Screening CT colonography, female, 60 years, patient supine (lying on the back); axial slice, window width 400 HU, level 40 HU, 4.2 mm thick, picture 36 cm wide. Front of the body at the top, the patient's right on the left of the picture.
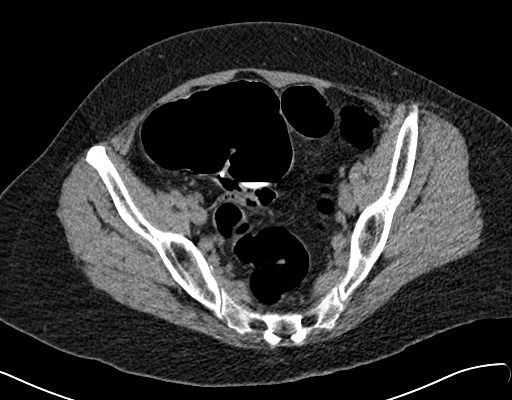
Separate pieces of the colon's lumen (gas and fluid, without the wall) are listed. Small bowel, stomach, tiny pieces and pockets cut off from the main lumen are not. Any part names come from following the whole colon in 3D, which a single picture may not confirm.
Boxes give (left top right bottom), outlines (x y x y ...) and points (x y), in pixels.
Height: about 8 cm below the iliac crests. 5 separate pieces of colon lumen.
| Part | Side | Place | Width | Content |
| --- | --- | --- | --- | --- |
| loop of colon | on the patient's right | (142 82 290 179) | 4.9 cm | gas-filled; some tagged residue lies along the wall |
| loop of colon | on the patient's right | (217 207 240 225) | 1.1 cm | filled with gas |
| loop of colon | near the midline | outline (275 230 283 230 294 238 305 252 307 261 302 276 294 284 272 299 266 299 255 291 252 278 265 269 284 267 286 258 280 255 256 264 251 259 242 259 237 246 247 236 252 240 261 233) | 2.0 cm | gas only |
| loop of colon | on the patient's left | (283 87 331 135) | 2.7 cm | filled with gas |
| loop of colon | on the patient's left | (343 113 368 143) | 1.7 cm | no fluid |
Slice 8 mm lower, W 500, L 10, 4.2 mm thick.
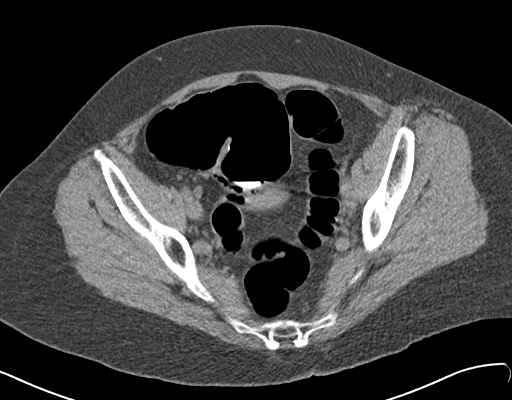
11 separate pieces of colon lumen.
| Part | Side | Place | Width | Content |
| --- | --- | --- | --- | --- |
| loop of colon | near the midline | (148 84 289 179) | 4.2 cm | gas, with bright residue at its wall |
| loop of colon | near the midline | (213 206 239 232) | 1.8 cm | filled with gas |
| loop of colon | near the midline | (225 235 240 248) | 0.7 cm | filled with gas |
| loop of colon | near the midline | outline (289 250 299 251 305 256 306 274 292 288 283 284 280 288 287 295 283 306 271 313 265 313 256 306 249 295 245 284 246 276 254 267 282 260) | 2.5 cm | gas-filled, no fluid |
| loop of colon | on the patient's left | (287 92 335 135) | 2.5 cm | filled with gas |
| loop of colon | on the patient's left | (303 231 317 244) | 0.7 cm | no fluid |
| loop of colon | on the patient's left | (308 218 332 233) | 0.6 cm | gas only |
| loop of colon | on the patient's left | (311 171 337 193) | 1.4 cm | gas-filled, no fluid |
| loop of colon | on the patient's left | (311 200 337 219) | 1.1 cm | gas-filled, no fluid |
| loop of colon | on the patient's left | (312 152 330 167) | 1.0 cm | no fluid |
| loop of colon | on the patient's left | (319 124 339 140) | 0.8 cm | filled with gas |
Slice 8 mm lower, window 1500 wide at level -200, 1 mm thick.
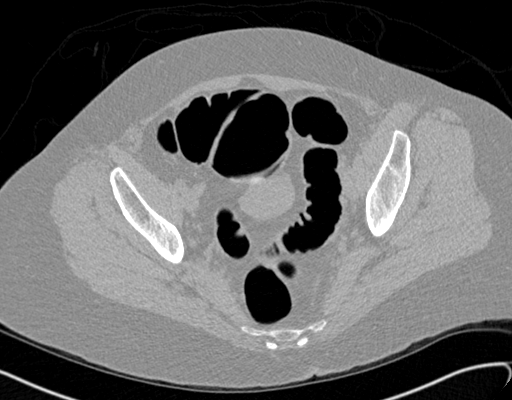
The open lumen of the colon shows in 8 places.
| Part | Side | Place | Width | Content |
| --- | --- | --- | --- | --- |
| loop of colon | on the patient's right | (158 121 176 152) | 1.1 cm | no fluid |
| loop of colon | on the patient's right | outline (239 90 256 91 227 113 203 161 187 158 181 149 175 123 179 114 197 98 204 98 210 107 213 96 226 94 228 99 232 92) | 2.9 cm | gas-filled, no fluid |
| loop of colon | near the midline | (213 94 288 175) | 4.2 cm | gas only |
| loop of colon | near the midline | outline (222 211 228 212 231 215 231 220 238 224 238 227 234 232 234 236 237 238 244 236 247 240 248 247 246 252 241 256 237 257 230 255 225 251 219 240 217 233 219 227 218 216) | 1.4 cm | no fluid |
| loop of colon | near the midline | (245 267 290 322) | 3.0 cm | filled with gas |
| loop of colon | near the midline | (280 265 292 275) | 0.6 cm | no fluid |
| loop of colon | on the patient's left | outline (316 148 335 152 333 170 340 186 337 196 340 213 332 231 321 244 305 251 298 248 291 251 283 241 284 235 295 223 302 227 304 225 300 214 306 221 312 220 307 211 312 201 306 195 311 183 304 174 304 156) | 2.2 cm | no fluid |
| loop of colon | on the patient's left | (292 97 346 143) | 2.6 cm | filled with gas |